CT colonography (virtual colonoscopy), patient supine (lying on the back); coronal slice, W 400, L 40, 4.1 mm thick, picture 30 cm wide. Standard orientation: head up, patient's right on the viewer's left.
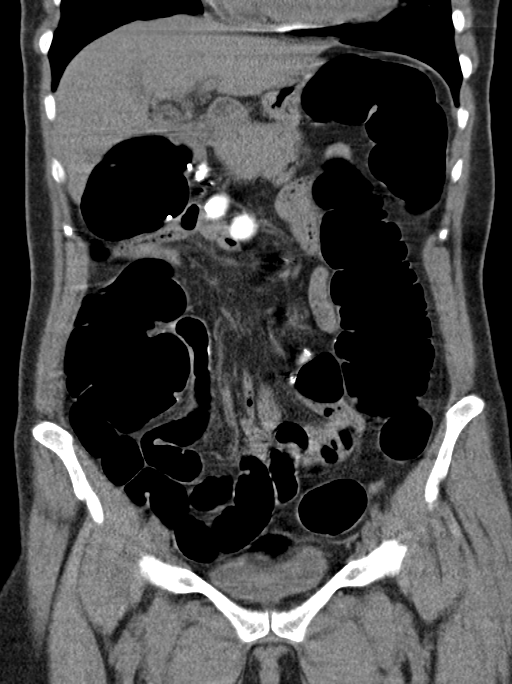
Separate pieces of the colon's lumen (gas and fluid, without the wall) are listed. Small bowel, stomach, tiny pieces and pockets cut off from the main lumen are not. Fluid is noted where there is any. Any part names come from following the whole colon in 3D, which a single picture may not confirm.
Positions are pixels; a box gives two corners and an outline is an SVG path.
Colon lumen: 8 pieces.
1. Cecum, on the patient's right: x1=66 y1=261 x2=188 y2=429; 4.7 cm wide.
2. Transverse colon running into the hepatic flexure, on the patient's right: x1=82 y1=139 x2=187 y2=238; 3.9 cm wide; gas, with bright residue at its wall.
3. Transverse colon, near the midline: x1=234 y1=223 x2=248 y2=235; 0.7 cm wide; fluid-filled, almost no gas, contrast-tagged, about 750 HU.
4. Transverse colon, on the patient's left: x1=297 y1=355 x2=341 y2=399; 2.2 cm wide.
5. Sigmoid colon, on the patient's left: x1=300 y1=481 x2=365 y2=533; 2.7 cm wide.
6. Descending colon running into the left colic (splenic) flexure, on the patient's left: outline M343 57L410 68L427 79L445 128L442 181L430 204L415 207L374 174L371 154L386 142L385 138L374 140L367 127L379 110L376 101L362 121L313 115L307 110L303 99L307 87L324 68Z; 3.7 cm wide.
7. Transverse colon, on the patient's left: outline M334 169L354 173L378 199L383 213L378 220L397 229L395 242L405 248L399 261L413 273L410 284L418 285L424 303L429 328L424 339L432 350L429 368L422 370L424 388L411 395L412 403L386 414L367 410L360 396L351 394L343 365L352 360L336 347L342 333L358 330L343 327L345 306L332 294L336 273L347 268L333 267L322 247L325 216L339 208L322 205L315 187Z; 4.5 cm wide.
8. Sigmoid-descending junction, on the patient's left: x1=381 y1=411 x2=429 y2=458; 2.4 cm wide.